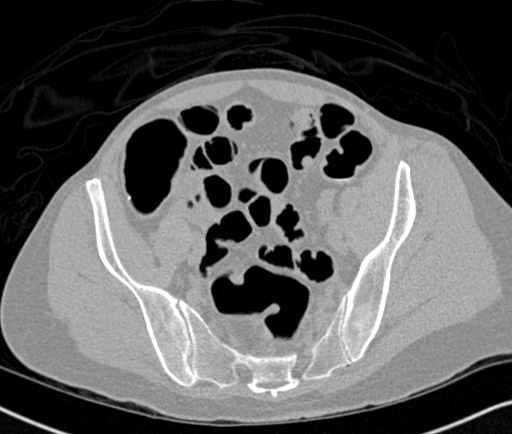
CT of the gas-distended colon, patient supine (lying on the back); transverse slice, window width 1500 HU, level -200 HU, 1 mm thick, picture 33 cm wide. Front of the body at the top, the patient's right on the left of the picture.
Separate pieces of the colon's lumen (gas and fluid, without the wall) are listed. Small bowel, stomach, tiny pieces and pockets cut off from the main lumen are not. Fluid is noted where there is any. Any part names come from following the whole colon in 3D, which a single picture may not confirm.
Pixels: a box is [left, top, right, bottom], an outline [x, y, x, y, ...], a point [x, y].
Height: about 7 cm below the iliac crests. Colon lumen: 3 pieces.
1. Colon, on the patient's right: [124, 120, 185, 212]; 3.4 cm wide.
2. Colon, near the midline: outline [253, 266, 291, 278, 307, 289, 305, 309, 290, 336, 275, 335, 265, 321, 280, 311, 277, 302, 271, 302, 261, 311, 247, 313, 218, 309, 212, 293, 214, 282, 226, 277, 233, 285, 241, 286, 245, 273]; 2.3 cm wide.
3. Colon, on the patient's left: outline [351, 131, 359, 133, 369, 141, 371, 147, 370, 153, 362, 162, 354, 166, 351, 175, 345, 177, 330, 176, 324, 170, 329, 163, 327, 156, 334, 149, 340, 155, 344, 153, 340, 140]; 1.8 cm wide.